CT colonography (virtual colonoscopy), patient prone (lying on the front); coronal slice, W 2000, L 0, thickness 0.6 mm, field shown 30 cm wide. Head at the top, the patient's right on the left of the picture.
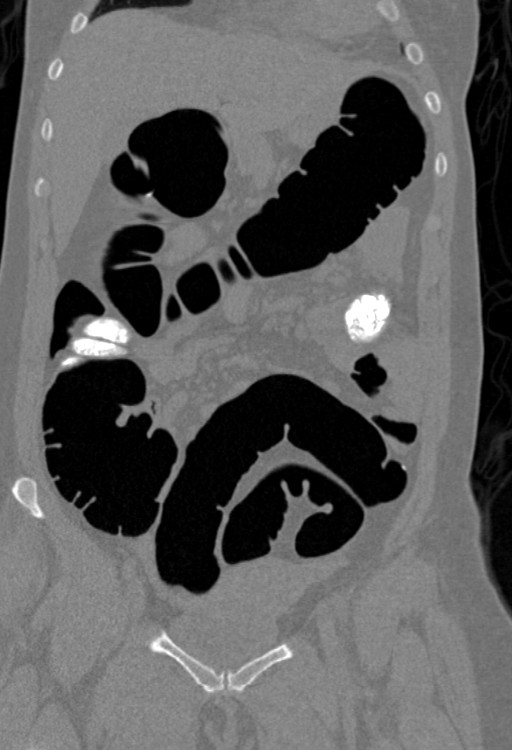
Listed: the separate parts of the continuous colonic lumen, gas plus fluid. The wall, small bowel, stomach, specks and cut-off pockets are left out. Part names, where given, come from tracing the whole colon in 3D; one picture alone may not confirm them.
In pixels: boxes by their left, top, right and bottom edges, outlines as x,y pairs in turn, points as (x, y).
The open lumen of the colon shows in 11 places.
| Part | Side | Place | Width | Content |
| --- | --- | --- | --- | --- |
| cecum near the ascending colon | on the patient's right | (l=43, t=359, r=176, b=536) | 4.5 cm | filled with gas |
| ascending colon | on the patient's right | outline (98,320,117,321,126,329,129,338,126,342,118,344,124,350,124,353,111,354,110,356,79,356,71,364,63,364,66,359,75,354,75,340,87,337,88,335,84,329,91,322) | 2.0 cm | filled with fluid, tagged bright, near 1120 HU |
| transverse colon | on the patient's right | (l=104, t=225, r=162, b=335) | 2.8 cm | filled with gas |
| hepatic flexure | on the patient's right | (l=111, t=109, r=226, b=216) | 4.5 cm | no fluid |
| sigmoid colon | across the midline | outline (277,374,309,381,370,423,385,448,380,468,384,470,391,460,398,463,405,473,404,487,395,498,364,503,338,474,289,440,290,425,284,422,282,438,265,450,257,450,257,457,240,475,224,506,215,505,221,512,212,549,219,570,216,580,199,592,163,580,156,556,157,530,163,504,186,461,188,445,219,407,242,395,257,381) | 3.5 cm | no fluid |
| transverse colon | on the patient's right | (l=167, t=296, r=179, b=319) | 0.8 cm | gas only |
| transverse colon | on the patient's right | (l=177, t=264, r=219, b=312) | 2.3 cm | gas only |
| sigmoid colon | near the midline | outline (287,466,314,471,340,486,361,508,358,528,335,550,311,556,299,554,296,538,305,520,321,512,328,515,334,507,328,500,322,504,313,502,309,480,303,479,300,494,293,495,282,479,279,485,286,507,275,537,267,538,269,550,254,558,227,562,223,538,231,512,269,474) | 2.6 cm | filled with gas |
| transverse colon | near the midline | (l=229, t=247, r=250, b=276) | 0.6 cm | no fluid |
| left colic (splenic) flexure running into the transverse colon | on the patient's left | outline (366,78,382,79,396,87,415,116,424,137,419,172,411,175,402,189,392,184,396,193,393,200,385,207,376,203,378,213,374,218,367,217,361,233,344,248,328,252,311,267,275,275,259,274,238,241,240,228,260,213,269,199,280,197,279,186,291,173,307,174,301,167,302,160,324,131,336,126,348,137,353,136,353,131,340,120,354,119,357,113,341,112,341,108,350,87) | 4.8 cm | no fluid |
| descending colon | on the patient's left | outline (373,291,383,291,390,309,389,319,394,321,396,318,403,317,405,328,397,332,394,330,394,325,388,323,371,341,353,341,345,326,344,314,355,299,362,295,370,295) | 2.4 cm | fluid-filled, almost no gas, tagged bright, near 1550 HU |